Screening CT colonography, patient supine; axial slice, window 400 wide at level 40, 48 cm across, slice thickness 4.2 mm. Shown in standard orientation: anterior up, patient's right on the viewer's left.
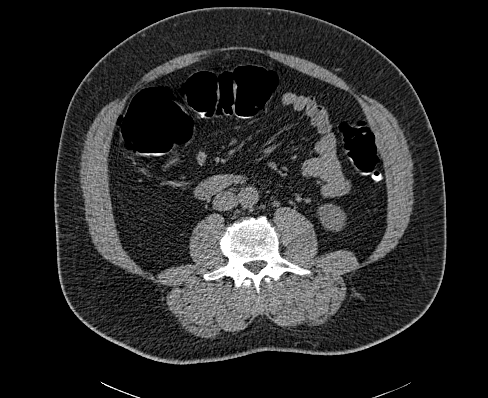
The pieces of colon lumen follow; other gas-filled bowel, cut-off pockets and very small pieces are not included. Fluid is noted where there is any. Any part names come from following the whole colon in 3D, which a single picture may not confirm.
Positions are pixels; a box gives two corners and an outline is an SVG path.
The slice lies about 4 cm above the iliac crests. The open lumen of the colon shows in 5 places.
Cecum near the ascending colon, on the patient's right, at x1=122 y1=89 x2=191 y2=156: 4.9 cm wide, a little fluid, about 150 HU, up to 5 mm deep, fluid at x1=143 y1=152 x2=161 y2=156. Transverse colon, on the patient's right, at x1=188 y1=73 x2=215 y2=115: 2.5 cm wide. Transverse colon, on the patient's right, at x1=220 y1=73 x2=232 y2=112: 1.1 cm wide. Transverse colon, near the midline, at x1=235 y1=67 x2=270 y2=115: 3.0 cm wide. Descending colon, on the patient's left, at outline M342 124L349 127L352 131H356L364 127L366 128L367 129L360 130L357 133L363 137L372 134L373 140L371 144L375 148L373 155L377 158L374 164L365 168L358 167L350 155L352 151L351 148H346L345 146L347 143L352 142L358 134L353 132L345 139L346 135L344 130L341 128Z: 2.2 cm wide.
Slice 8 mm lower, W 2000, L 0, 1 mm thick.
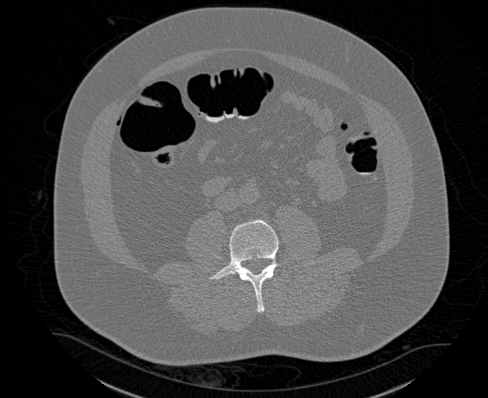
The open lumen of the colon shows in 3 places.
Cecum near the ascending colon, on the patient's right, at x1=121 y1=82 x2=194 y2=151: 4.4 cm wide. Transverse colon, near the midline, at x1=188 y1=68 x2=272 y2=121: 3.9 cm wide, about 10% fluid, tagged bright, near 560 HU, fluid at x1=205 y1=110 x2=249 y2=121. Descending colon, on the patient's left, at x1=346 y1=138 x2=376 y2=175: 2.3 cm wide.
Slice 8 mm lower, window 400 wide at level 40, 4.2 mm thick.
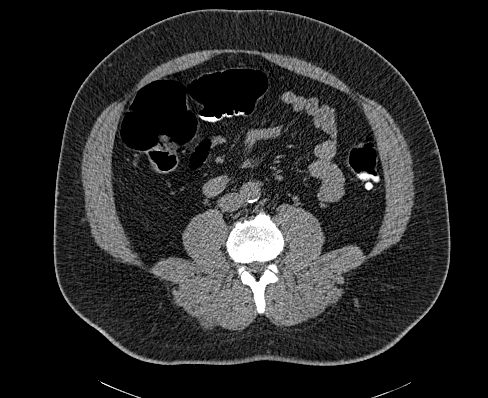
Colon lumen: 3 pieces.
Cecum near the ascending colon, on the patient's right, at outline M158 81H171L182 87L185 106L182 123L190 112L196 122L195 128L185 140L178 137L180 129L173 134L156 131L148 147H133L122 136V124L127 115L135 116L132 105L139 91Z: 4.8 cm wide. Transverse colon, near the midline, at x1=198 y1=70 x2=266 y2=120: 3.7 cm wide, under 5% fluid, tagged (560 HU), up to 6 mm deep, fluid at x1=201 y1=115 x2=218 y2=120. Descending colon, on the patient's left, at outline M360 149L371 157H373V163L367 168V170L371 174L373 172V175L376 177V179L363 181L358 176L354 164L350 162L351 154L354 151Z: 1.8 cm wide, about 30% fluid, tagged bright, near 260 HU, up to 13 mm deep, fluid at x1=356 y1=169 x2=376 y2=181.